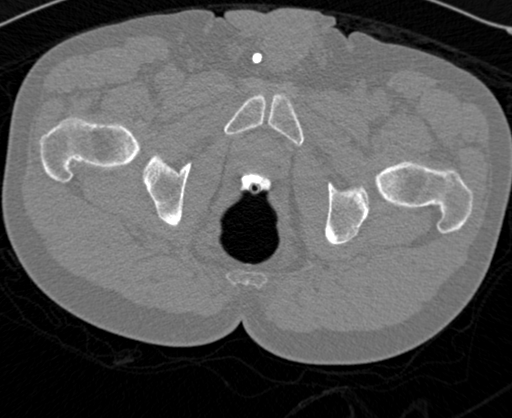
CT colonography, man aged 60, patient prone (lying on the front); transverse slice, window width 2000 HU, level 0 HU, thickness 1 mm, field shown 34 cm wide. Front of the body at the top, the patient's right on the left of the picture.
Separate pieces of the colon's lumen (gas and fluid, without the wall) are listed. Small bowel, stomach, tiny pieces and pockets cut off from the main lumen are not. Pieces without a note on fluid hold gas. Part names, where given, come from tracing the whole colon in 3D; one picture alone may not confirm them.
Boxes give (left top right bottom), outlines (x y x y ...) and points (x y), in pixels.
The slice lies about 16 cm below the iliac crests. Colon lumen: one piece.
1. Rectum, near the midline: outline (260 176 267 179 267 188 262 192 266 193 265 201 275 216 277 244 266 258 258 262 245 262 224 248 221 240 224 231 222 220 244 193 257 196 261 192); 3.4 cm wide; a little fluid, tagged (900 HU), up to 11 mm deep, fluid at (260 176 267 191).